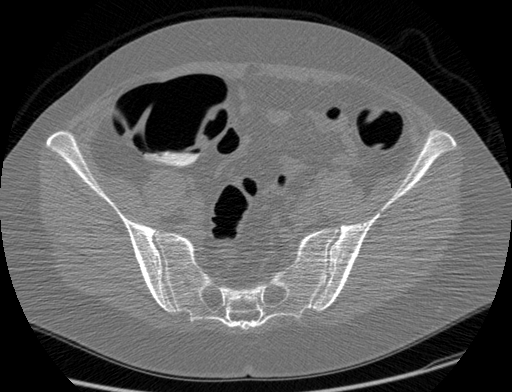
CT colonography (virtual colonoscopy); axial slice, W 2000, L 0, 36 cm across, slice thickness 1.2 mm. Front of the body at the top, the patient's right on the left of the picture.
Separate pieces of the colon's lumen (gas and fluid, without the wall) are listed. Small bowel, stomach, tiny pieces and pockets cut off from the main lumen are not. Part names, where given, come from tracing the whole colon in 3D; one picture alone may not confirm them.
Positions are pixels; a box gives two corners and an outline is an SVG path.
Position: supine (lying on the back), as the fluid layers on the posterior side.
The slice lies about 7 cm below the iliac crests. The open lumen of the colon shows in 5 places.
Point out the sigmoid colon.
Near the midline, outline M229 185L236 188L244 197L246 202L245 209L234 224L233 231L235 233L232 235L233 237L229 235H219L216 237L213 229L218 225L212 218L218 215L215 211L216 203L224 189Z, 1.9 cm wide, no fluid; near the midline, x1=243 y1=178 x2=255 y2=195, 0.7 cm wide, gas only.
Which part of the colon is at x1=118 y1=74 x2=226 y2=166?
Cecum, 3.7 cm wide, about 10% fluid, tagged (540 HU), up to 13 mm deep, fluid at x1=141 y1=149 x2=198 y2=166.
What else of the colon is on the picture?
Cecum, near the midline, outline M222 110H224L226 113L225 124L217 134L210 138L206 133H204L205 128L210 121L216 119L219 112Z, 1.0 cm wide, no fluid.
Junction of the sigmoid and descending colon, on the patient's left, x1=358 y1=111 x2=401 y2=148, 1.9 cm wide, gas only.